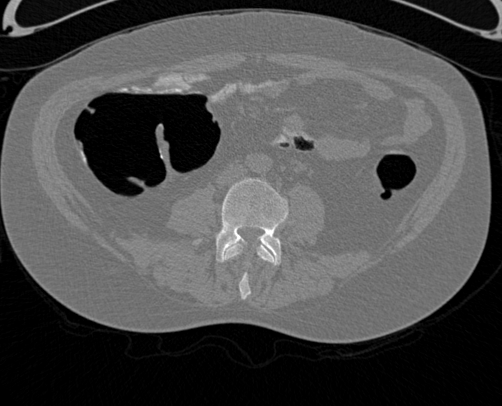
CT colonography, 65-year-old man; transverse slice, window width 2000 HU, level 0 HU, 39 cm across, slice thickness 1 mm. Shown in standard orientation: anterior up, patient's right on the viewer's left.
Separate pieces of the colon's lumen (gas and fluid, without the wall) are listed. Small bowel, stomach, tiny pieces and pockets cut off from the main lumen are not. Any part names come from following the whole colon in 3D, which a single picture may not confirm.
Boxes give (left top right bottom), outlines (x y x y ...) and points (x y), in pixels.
The fluid lies against the anterior wall of the bowel, so the patient is prone (lying on the front).
Height: about 1 cm above the top of the iliac crests. Colon lumen: 2 pieces.
Cecum near the ascending colon, on the patient's right, at (75 82 219 195): 5.6 cm wide, 5% of it is fluid, tagged (200 HU), up to 11 mm deep, fluid at (116 82 198 95). Descending colon, on the patient's left, at (377 155 415 198): 2.6 cm wide, no fluid.